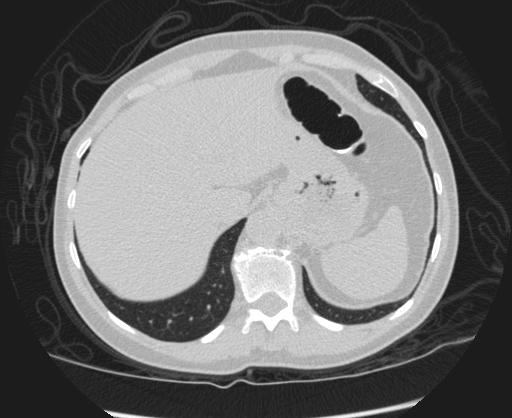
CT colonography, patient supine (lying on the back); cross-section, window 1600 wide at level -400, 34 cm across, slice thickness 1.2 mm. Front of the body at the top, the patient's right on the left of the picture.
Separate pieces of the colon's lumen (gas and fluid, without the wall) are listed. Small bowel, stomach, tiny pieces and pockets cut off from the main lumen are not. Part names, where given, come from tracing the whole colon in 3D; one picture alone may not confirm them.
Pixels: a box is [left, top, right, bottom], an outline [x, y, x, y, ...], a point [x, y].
Level: about 16 cm above the top of the iliac crests. One piece of colon lumen.
1. Left colic (splenic) flexure, on the patient's left: outline [296, 77, 335, 103, 340, 109, 336, 113, 339, 118, 351, 117, 361, 131, 360, 136, 347, 147, 334, 148, 324, 143, 318, 133, 308, 130, 292, 113, 284, 91, 286, 82]; 2.3 cm wide; gas-filled; some tagged residue lies along the wall.